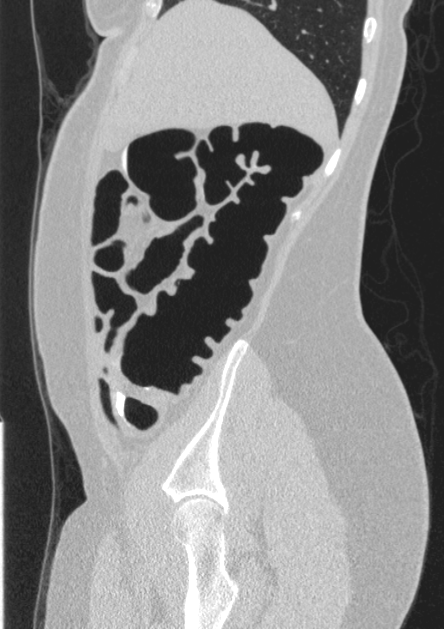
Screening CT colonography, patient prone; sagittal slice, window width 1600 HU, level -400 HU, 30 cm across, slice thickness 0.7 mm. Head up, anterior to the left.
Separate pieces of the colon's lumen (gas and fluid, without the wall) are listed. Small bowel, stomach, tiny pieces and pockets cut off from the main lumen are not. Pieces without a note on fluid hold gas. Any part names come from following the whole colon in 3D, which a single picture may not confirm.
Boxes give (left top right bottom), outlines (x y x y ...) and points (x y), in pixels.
The plane lies 9 cm right of the midline. Colon lumen: 3 pieces.
Stretch from the right colic (hepatic) flexure to the upper cecum or lowest ascending colon at outline (249 123 294 129 320 147 321 161 300 177 295 194 280 196 283 216 273 233 261 237 266 251 257 275 247 280 248 302 238 319 226 317 229 328 219 340 208 334 202 339 208 357 190 358 200 372 181 382 177 392 136 384 110 359 125 354 127 335 142 314 156 314 160 292 174 296 180 280 193 277 188 256 199 238 214 242 209 228 216 213 231 201 240 203 238 190 255 185 251 175 272 169 268 163 259 166 258 150 251 152 249 166 239 152 234 162 244 171 242 178 233 186 226 179 229 193 217 203 206 199 207 176 197 147 203 140 213 152 210 133 224 126 236 143 239 128): 4.5 cm wide, under 5% fluid, up to 9 mm deep, fluid at (110 356 123 373). Cecum at outline (117 395 124 395 125 399 131 398 139 401 141 404 150 406 155 411 155 420 145 428 137 427 128 420 125 414 119 414): 1.5 cm wide, fluid fills about 20%, tagged bright, near 1910 HU, up to 7 mm deep, fluid at (117 395 126 414). Transverse colon near the right colic (hepatic) flexure at (122 129 195 219): 3.2 cm wide, a little fluid, tagged (330 HU), up to 5 mm deep, fluid at (122 149 128 170).